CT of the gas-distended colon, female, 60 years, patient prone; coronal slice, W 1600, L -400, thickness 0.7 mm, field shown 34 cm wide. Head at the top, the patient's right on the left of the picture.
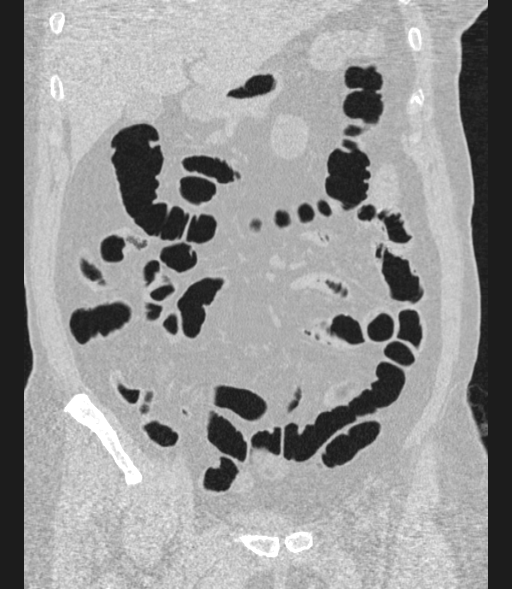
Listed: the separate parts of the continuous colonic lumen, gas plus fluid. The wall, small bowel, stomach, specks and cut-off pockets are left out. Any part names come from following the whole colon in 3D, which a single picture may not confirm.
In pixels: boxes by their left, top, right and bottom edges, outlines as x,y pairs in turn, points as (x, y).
Colon lumen: 8 pieces.
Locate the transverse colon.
On the patient's right, outline (140,124,155,130,157,139,149,139,147,144,150,148,159,146,162,158,154,176,157,186,151,204,164,204,167,217,173,207,178,207,184,216,187,214,181,235,173,239,163,239,160,231,157,235,147,233,124,204,112,160,117,150,112,141,120,131), 2.8 cm wide, no fluid; on the patient's right, (l=187, t=216, r=215, b=242), 1.4 cm wide, filled with gas; on the patient's left, (l=276, t=212, r=287, b=225), 0.8 cm wide, no fluid; on the patient's left, (l=299, t=205, r=313, b=221), 0.9 cm wide, filled with gas; on the patient's left, (l=326, t=141, r=369, b=209), 2.3 cm wide, no fluid; on the patient's left, (l=344, t=67, r=381, b=121), 1.8 cm wide, gas-filled, no fluid.
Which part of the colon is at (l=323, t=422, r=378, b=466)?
Sigmoid colon, 1.6 cm wide, filled with gas.
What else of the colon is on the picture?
Cecum, on the patient's right, outline (114,304,120,304,127,308,129,315,126,321,119,327,109,330,104,335,97,330,96,333,90,335,84,342,77,340,70,325,73,313,78,310,88,312,100,306), 1.8 cm wide, no fluid.